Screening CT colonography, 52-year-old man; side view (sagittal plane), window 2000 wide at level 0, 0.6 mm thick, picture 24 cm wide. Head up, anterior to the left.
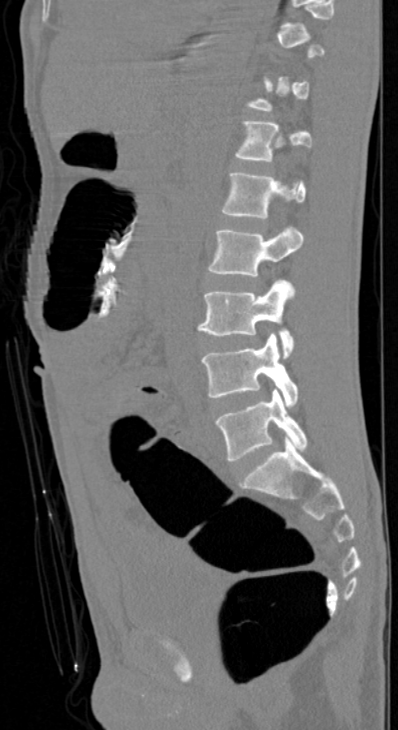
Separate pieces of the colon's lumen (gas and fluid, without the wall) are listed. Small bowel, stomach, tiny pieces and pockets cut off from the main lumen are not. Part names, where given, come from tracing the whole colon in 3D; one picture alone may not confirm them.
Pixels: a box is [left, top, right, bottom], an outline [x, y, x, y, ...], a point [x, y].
Position: supine (face up), as the fluid layers on the back side.
The plane lies 2 cm left of the midline. The open lumen of the colon shows in 3 places.
1. Transverse colon: outline [92, 179, 128, 192, 116, 193, 133, 199, 134, 213, 127, 223, 132, 223, 127, 228, 130, 238, 124, 248, 115, 248, 122, 237, 112, 229, 104, 241, 109, 248, 102, 247, 101, 253, 121, 254, 108, 254, 109, 258, 117, 258, 112, 268, 99, 266, 93, 275, 86, 317, 70, 329, 55, 329, 43, 314, 51, 288, 47, 256, 68, 194, 75, 185]; 3.4 cm wide; a little fluid, tagged bright, near 910 HU, up to 11 mm deep, fluid at [115, 231, 130, 248] and [100, 257, 117, 268].
2. Sigmoid colon near the rectum: outline [131, 416, 141, 418, 155, 431, 137, 447, 138, 451, 148, 450, 161, 438, 167, 439, 199, 460, 231, 491, 222, 506, 247, 498, 268, 508, 283, 520, 285, 529, 301, 534, 310, 546, 312, 560, 293, 566, 231, 571, 206, 561, 190, 544, 206, 520, 195, 524, 184, 536, 165, 530, 112, 460, 113, 425]; 4.5 cm wide; gas-filled, no fluid.
3. Rectum: [220, 571, 337, 682]; 5.3 cm wide; 5% of it is fluid, tagged (950 HU), up to 8 mm deep, fluid at [325, 579, 337, 617].